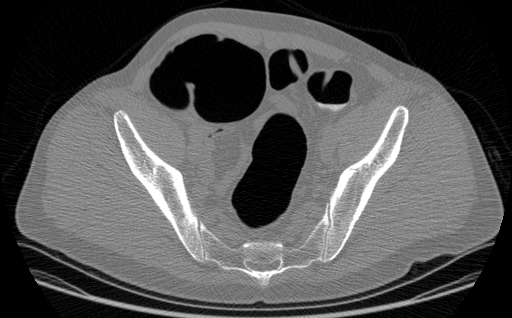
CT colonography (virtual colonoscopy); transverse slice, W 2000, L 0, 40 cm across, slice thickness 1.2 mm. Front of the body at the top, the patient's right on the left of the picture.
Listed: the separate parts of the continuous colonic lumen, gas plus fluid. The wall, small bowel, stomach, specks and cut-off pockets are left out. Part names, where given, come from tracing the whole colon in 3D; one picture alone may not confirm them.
In pixels: boxes by their left, top, right and bottom edges, outlines as x,y pairs in turn, points as (x, y).
Position: supine (face up), as the fluid layers on the posterior side.
Height: about 9 cm below the top of the iliac crests. 5 separate pieces of colon lumen.
1. Cecum near the ascending colon, on the patient's right: (l=150, t=35, r=265, b=121); 5.5 cm wide; filled with gas.
2. Rectum near the sigmoid colon, near the midline: outline (276,114,292,117,300,126,305,138,305,157,285,209,270,222,254,227,239,216,232,196,253,161,257,137); 4.1 cm wide; gas-filled, no fluid.
3. Sigmoid colon, near the midline: (l=269, t=49, r=296, b=89); 1.7 cm wide; no fluid.
4. Sigmoid colon, on the patient's left: (l=292, t=50, r=307, b=71); 0.7 cm wide; no fluid.
5. Sigmoid colon, on the patient's left: (l=308, t=71, r=351, b=109); 2.1 cm wide; about 15% fluid, contrast-tagged, about 430 HU, up to 7 mm deep, fluid at (l=317, t=101, r=346, b=109).